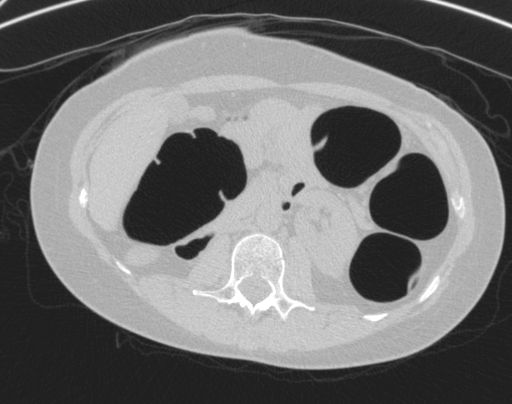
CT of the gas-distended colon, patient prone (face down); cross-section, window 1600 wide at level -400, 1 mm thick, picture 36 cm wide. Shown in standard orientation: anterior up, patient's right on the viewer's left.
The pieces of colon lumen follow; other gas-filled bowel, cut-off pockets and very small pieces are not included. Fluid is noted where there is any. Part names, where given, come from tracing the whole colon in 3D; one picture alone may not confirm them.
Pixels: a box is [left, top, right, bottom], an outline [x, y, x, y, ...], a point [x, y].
Height: about 10 cm above the iliac crests. 4 separate pieces of colon lumen.
| Part | Side | Place | Width |
| --- | --- | --- | --- |
| colon | on the patient's right | [124, 129, 245, 244] | 5.2 cm |
| colon | on the patient's left | [312, 107, 400, 186] | 4.6 cm |
| colon | on the patient's left | [350, 233, 420, 301] | 4.1 cm |
| colon | on the patient's left | [370, 154, 447, 239] | 4.8 cm |
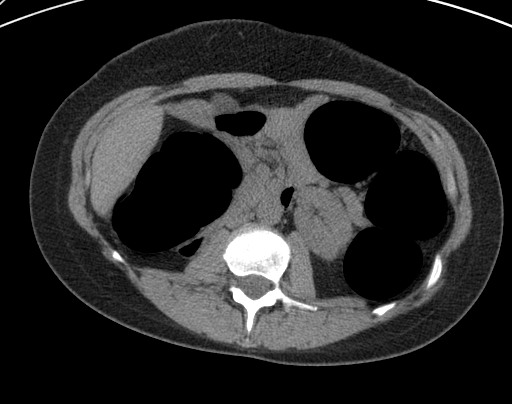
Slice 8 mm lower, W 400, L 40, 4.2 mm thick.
The open lumen of the colon shows in 4 places.
| Part | Side | Place | Width |
| --- | --- | --- | --- |
| colon | on the patient's right | outline [186, 133, 199, 135, 205, 141, 214, 140, 234, 161, 236, 180, 230, 180, 224, 171, 221, 174, 229, 191, 227, 204, 219, 214, 200, 223, 192, 234, 170, 246, 134, 247, 121, 237, 115, 224, 116, 211, 133, 194, 149, 160, 159, 155, 170, 162, 163, 151, 165, 143] | 5.3 cm |
| colon | on the patient's left | [306, 103, 398, 181] | 5.3 cm |
| colon | on the patient's left | [345, 230, 420, 297] | 4.5 cm |
| colon | on the patient's left | [366, 153, 444, 236] | 4.9 cm |
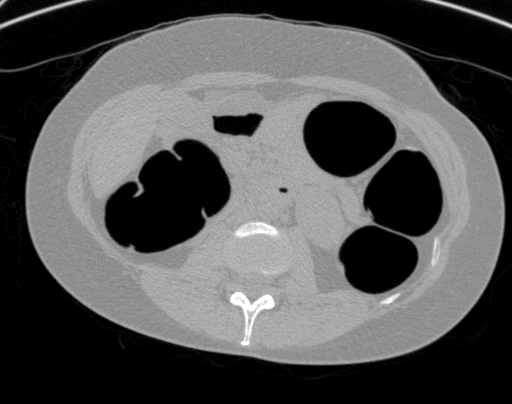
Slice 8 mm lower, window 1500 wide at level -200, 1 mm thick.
4 separate pieces of colon lumen.
| Part | Side | Place | Width |
| --- | --- | --- | --- |
| colon | on the patient's right | outline [186, 140, 202, 144, 216, 157, 229, 185, 226, 201, 211, 215, 202, 206, 200, 214, 204, 221, 200, 229, 164, 249, 140, 251, 131, 243, 119, 243, 106, 225, 108, 200, 127, 183, 136, 185, 132, 197, 140, 196, 145, 189, 139, 176, 146, 162, 162, 151, 181, 161, 174, 147] | 4.5 cm |
| colon | on the patient's left | [304, 102, 394, 176] | 5.2 cm |
| colon | on the patient's left | [340, 226, 417, 292] | 4.4 cm |
| colon | on the patient's left | [364, 151, 441, 235] | 5.0 cm |